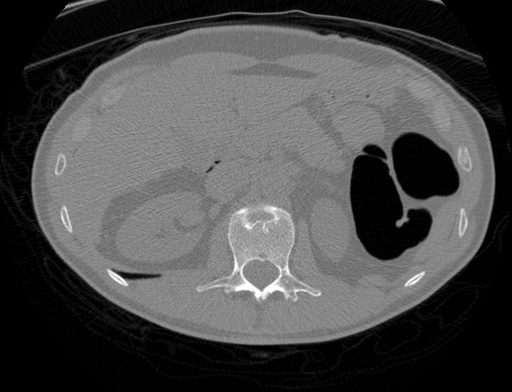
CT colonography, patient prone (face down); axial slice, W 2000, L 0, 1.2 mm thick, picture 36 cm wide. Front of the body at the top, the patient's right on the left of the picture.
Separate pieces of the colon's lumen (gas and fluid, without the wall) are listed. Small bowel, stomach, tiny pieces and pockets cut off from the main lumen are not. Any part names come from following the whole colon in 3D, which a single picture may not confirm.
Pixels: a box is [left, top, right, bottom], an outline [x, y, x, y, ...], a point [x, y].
Level: about 10 cm above the top of the iliac crests. Colon lumen: 2 pieces.
Descending colon, on the patient's left, at outline [373, 145, 385, 155, 377, 157, 386, 165, 401, 204, 402, 213, 394, 225, 400, 228, 408, 222, 409, 210, 425, 210, 431, 220, 421, 240, 387, 259, 371, 254, 359, 238, 351, 201, 354, 161, 358, 156, 369, 155, 363, 149]: 3.4 cm wide, filled with gas. Transverse colon near the splenic flexure, on the patient's left, at [392, 133, 458, 198]: 3.7 cm wide, no fluid.